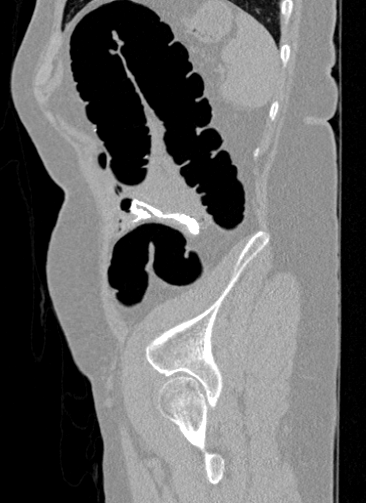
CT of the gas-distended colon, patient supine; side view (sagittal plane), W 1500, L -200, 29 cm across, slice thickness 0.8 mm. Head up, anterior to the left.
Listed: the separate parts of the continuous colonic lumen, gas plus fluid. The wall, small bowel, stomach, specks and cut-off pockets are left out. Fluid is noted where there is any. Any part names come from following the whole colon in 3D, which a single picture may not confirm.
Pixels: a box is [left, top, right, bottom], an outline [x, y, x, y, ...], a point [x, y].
The plane lies 9 cm left of the midline. 3 separate pieces of colon lumen.
1. Colonic loop: outline [118, 0, 153, 11, 173, 36, 167, 45, 178, 42, 187, 51, 191, 70, 185, 78, 194, 73, 201, 78, 202, 94, 194, 100, 206, 98, 211, 116, 194, 130, 197, 136, 215, 130, 221, 142, 209, 157, 224, 151, 236, 168, 244, 202, 234, 226, 217, 223, 202, 203, 206, 193, 196, 190, 200, 184, 189, 185, 180, 173, 191, 160, 178, 164, 167, 151, 164, 122, 128, 68, 121, 52, 125, 43, 114, 29, 116, 49, 107, 50, 119, 56, 139, 97, 150, 147, 139, 182, 125, 183, 113, 172, 112, 157, 87, 116, 89, 101, 74, 80, 70, 42, 86, 14]; 4.1 cm wide.
2. Colonic loop: [99, 153, 105, 167]; 0.6 cm wide.
3. Colonic loop: outline [148, 223, 177, 230, 185, 240, 183, 257, 187, 259, 190, 252, 195, 253, 201, 270, 187, 284, 165, 281, 155, 273, 155, 245, 151, 240, 143, 267, 147, 275, 144, 292, 139, 301, 125, 304, 117, 297, 119, 290, 109, 282, 108, 269, 114, 247, 132, 230]; 2.8 cm wide.